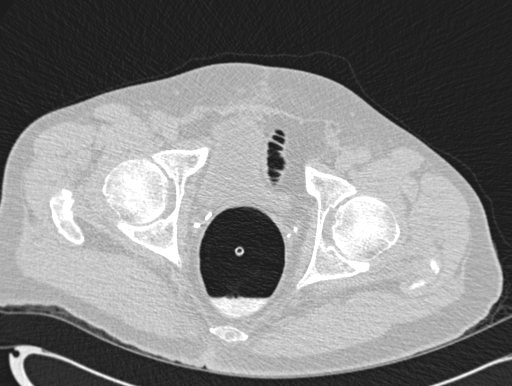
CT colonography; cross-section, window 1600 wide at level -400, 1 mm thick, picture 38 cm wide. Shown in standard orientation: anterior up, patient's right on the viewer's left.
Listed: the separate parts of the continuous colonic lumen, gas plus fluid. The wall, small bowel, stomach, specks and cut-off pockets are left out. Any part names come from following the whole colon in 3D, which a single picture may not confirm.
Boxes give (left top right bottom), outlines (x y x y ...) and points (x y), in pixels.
Patient supine (lying on the back): fluid settles along the back wall.
Height: about 14 cm below the iliac crests. Colon lumen: 2 pieces.
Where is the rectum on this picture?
Near the midline, (200 207 283 317), 6.2 cm wide, 15% of it is fluid, tagged (280 HU), up to 17 mm deep, fluid at (208 295 268 317).
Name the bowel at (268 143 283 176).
Sigmoid colon, 1.0 cm wide, no fluid.
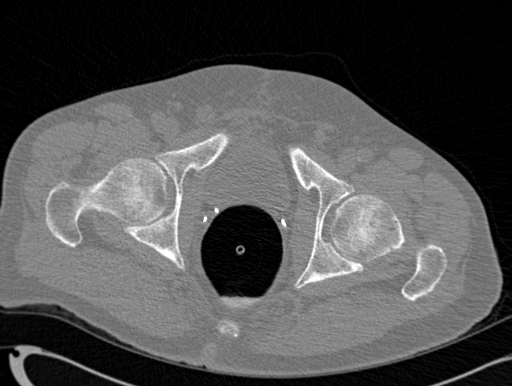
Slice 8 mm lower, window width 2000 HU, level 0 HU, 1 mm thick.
One piece of colon lumen.
1. Rectum, near the midline: (201 205 282 307); 5.9 cm wide; 5% of it is fluid, tagged bright, near 260 HU, up to 10 mm deep, fluid at (218 294 259 307).
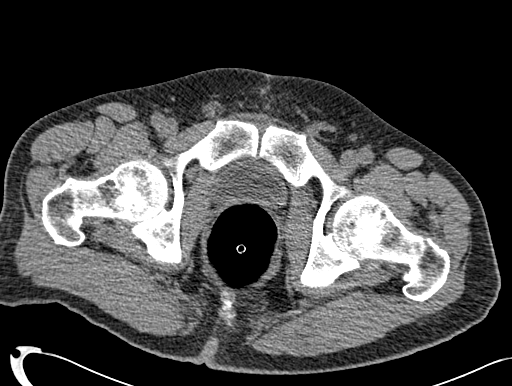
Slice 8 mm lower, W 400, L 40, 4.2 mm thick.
Colon lumen: one piece.
1. Rectum, near the midline: (210 206 275 281); 4.4 cm wide; no fluid.